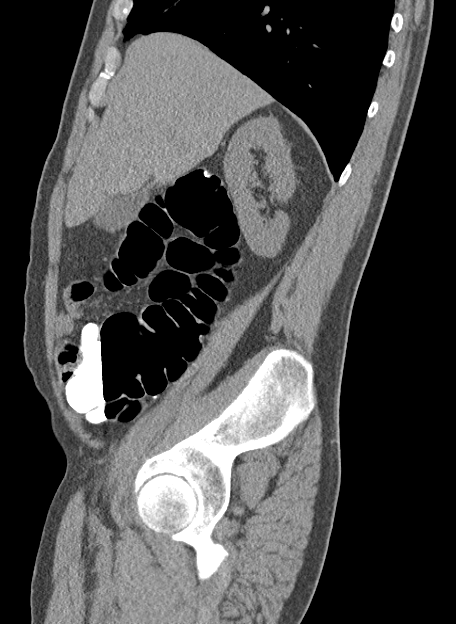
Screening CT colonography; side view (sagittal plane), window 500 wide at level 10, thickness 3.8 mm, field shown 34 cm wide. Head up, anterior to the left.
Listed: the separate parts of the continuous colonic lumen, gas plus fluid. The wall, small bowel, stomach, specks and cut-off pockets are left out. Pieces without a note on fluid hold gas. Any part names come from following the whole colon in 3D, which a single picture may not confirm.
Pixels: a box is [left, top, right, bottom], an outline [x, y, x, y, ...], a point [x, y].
Patient prone (face down): fluid settles along the anterior wall.
The plane lies 7 cm right of the midline. 10 separate pieces of colon lumen.
| Part | Place | Width | Content |
| --- | --- | --- | --- |
| stretch from the ascending colon to the cecum | outline [170, 301, 180, 304, 197, 325, 204, 326, 197, 335, 198, 349, 194, 355, 179, 356, 185, 367, 170, 379, 164, 365, 161, 372, 165, 385, 154, 394, 147, 392, 143, 375, 137, 371, 133, 379, 142, 395, 130, 396, 121, 390, 118, 396, 105, 399, 106, 406, 127, 400, 111, 417, 89, 418, 86, 412, 75, 410, 65, 387, 84, 358, 84, 327, 103, 326, 111, 317, 126, 314, 133, 317, 137, 335, 144, 338, 144, 329, 156, 335, 158, 332, 143, 314, 148, 307, 159, 306, 174, 328, 182, 330, 164, 304] | 4.5 cm | about 25% fluid, tagged bright, near 1050 HU, up to 32 mm deep, fluid at [65, 326, 107, 418] |
| transverse colon | [106, 274, 120, 288] | 0.8 cm | gas |
| transverse colon | outline [114, 261, 118, 261, 121, 263, 135, 278, 135, 280, 132, 283, 126, 284, 122, 281, 122, 279, 113, 267] | 0.8 cm | gas |
| transverse colon | outline [136, 222, 149, 229, 160, 239, 162, 245, 159, 257, 154, 260, 151, 268, 143, 275, 138, 275, 125, 264, 119, 254, 123, 243, 128, 240, 130, 225] | 2.6 cm | gas |
| cecum | [121, 407, 137, 419] | 0.6 cm | gas |
| transverse colon near the right colic (hepatic) flexure | outline [147, 205, 154, 205, 165, 214, 165, 216, 171, 224, 171, 229, 168, 235, 162, 235, 140, 217, 142, 210] | 1.4 cm | gas |
| right colic (hepatic) flexure running into the ascending colon | outline [197, 171, 201, 171, 206, 179, 214, 176, 219, 180, 213, 193, 216, 194, 221, 188, 225, 192, 238, 230, 236, 240, 229, 245, 214, 248, 206, 242, 223, 222, 197, 235, 172, 217, 168, 190, 174, 191, 179, 179] | 3.5 cm | gas |
| ascending colon | outline [195, 289, 197, 289, 202, 294, 205, 295, 214, 305, 214, 308, 210, 311, 211, 314, 208, 320, 204, 320, 198, 317, 193, 312, 192, 309, 183, 301, 185, 297, 191, 297, 196, 302, 201, 304, 201, 301, 194, 292] | 1.2 cm | gas |
| ascending colon | [199, 276, 224, 298] | 1.2 cm | gas |
| ascending colon near the right colic (hepatic) flexure | [216, 250, 235, 261] | 0.9 cm | gas |